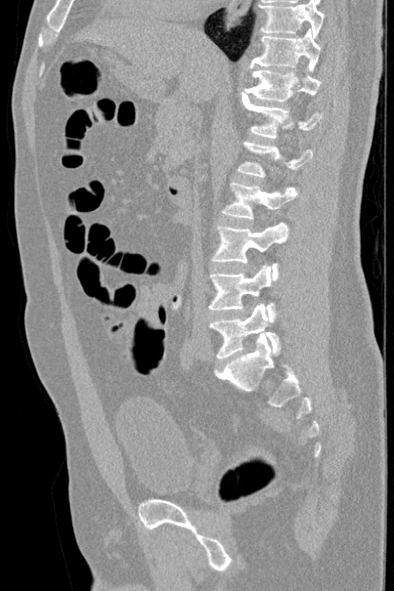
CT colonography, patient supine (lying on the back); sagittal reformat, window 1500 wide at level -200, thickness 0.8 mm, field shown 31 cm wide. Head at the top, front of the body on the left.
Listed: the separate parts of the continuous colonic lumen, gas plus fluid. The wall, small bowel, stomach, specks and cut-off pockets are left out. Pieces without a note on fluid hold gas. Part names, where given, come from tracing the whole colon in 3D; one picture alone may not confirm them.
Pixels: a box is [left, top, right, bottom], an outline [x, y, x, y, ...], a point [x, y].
The plane lies 2 cm right of the midline. The open lumen of the colon shows in 3 places.
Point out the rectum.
[220, 462, 273, 500], 2.3 cm wide.
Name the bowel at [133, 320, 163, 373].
Cecum, 2.3 cm wide.
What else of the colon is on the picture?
Transverse colon, [60, 61, 97, 93], 2.3 cm wide.